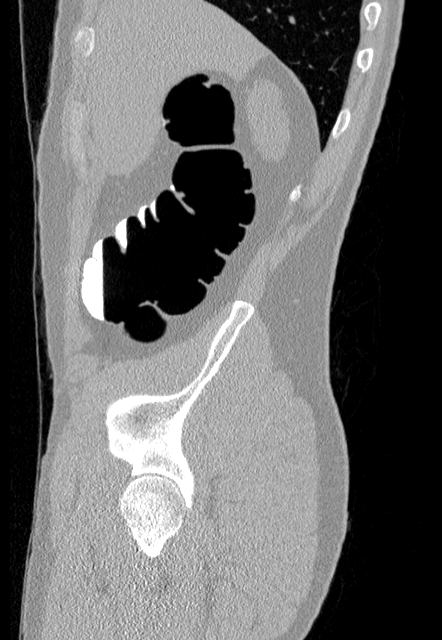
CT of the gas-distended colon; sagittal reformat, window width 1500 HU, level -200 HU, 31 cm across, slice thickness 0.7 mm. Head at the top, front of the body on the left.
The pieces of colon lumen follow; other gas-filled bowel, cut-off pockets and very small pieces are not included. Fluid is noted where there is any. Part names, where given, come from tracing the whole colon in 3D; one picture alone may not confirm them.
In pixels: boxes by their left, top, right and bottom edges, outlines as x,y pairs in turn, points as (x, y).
The fluid lies against the anterior wall of the bowel, so the patient is prone.
The plane lies 10 cm right of the midline. The open lumen of the colon shows in 2 places.
Stretch from the ascending colon to the cecum at outline (208,149,240,155,250,176,243,193,253,195,252,218,238,222,243,236,230,252,213,249,224,263,208,283,197,278,205,292,192,308,169,314,157,299,138,303,154,309,165,325,153,340,135,339,124,321,94,316,85,305,85,262,95,244,108,237,125,254,116,227,135,217,144,229,141,206,159,222,150,204,165,191,194,216,183,200,186,194,171,188,173,171,184,152): 5.3 cm wide, 10% of it is fluid, contrast-tagged, about 1830 HU, up to 17 mm deep, fluid at (l=150, t=202, r=156, b=213), (l=138, t=206, r=146, b=221), (l=115, t=219, r=128, b=247) and (l=82, t=240, r=105, b=318). Hepatic flexure at (l=163, t=74, r=233, b=145): 4.0 cm wide.